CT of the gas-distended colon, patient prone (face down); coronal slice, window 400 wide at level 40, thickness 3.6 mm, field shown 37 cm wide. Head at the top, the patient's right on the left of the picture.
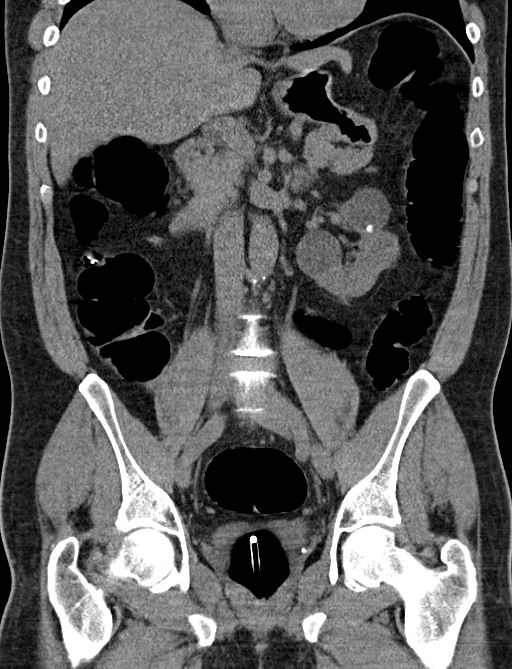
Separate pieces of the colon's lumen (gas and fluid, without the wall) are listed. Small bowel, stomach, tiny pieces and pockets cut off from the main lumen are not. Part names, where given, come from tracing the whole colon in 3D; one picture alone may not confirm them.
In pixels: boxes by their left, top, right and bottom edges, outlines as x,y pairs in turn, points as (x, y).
10 separate pieces of colon lumen.
1. Hepatic flexure, on the patient's right: (l=75, t=165, r=90, b=184); 0.9 cm wide; filled with gas.
2. Cecum-ascending junction, on the patient's right: (l=79, t=255, r=152, b=338); 3.0 cm wide; gas-filled, no fluid.
3. Transverse colon running into the hepatic flexure, on the patient's right: (l=96, t=138, r=165, b=214); 3.3 cm wide; filled with gas.
4. Cecum, on the patient's right: (l=104, t=333, r=167, b=379); 2.9 cm wide; gas only.
5. Upper rectum or lowest sigmoid colon, across the midline: (l=206, t=450, r=305, b=511); 4.0 cm wide; gas-filled, no fluid.
6. Rectum, near the midline: outline (258,535,269,538,268,540,272,543,278,556,279,565,283,566,285,574,278,585,259,596,250,587,234,578,232,574,244,547,241,545,243,538,249,536,248,553,253,585,255,592,260,592,262,587,262,559); 1.6 cm wide; gas only.
7. Descending colon near the sigmoid colon, on the patient's left: outline (421,297,429,318,421,325,425,331,418,329,419,338,406,345,400,339,392,338,389,345,406,353,406,369,398,371,387,386,381,388,376,384,379,379,372,376,368,369,369,354,377,343,374,341,376,333,391,313,394,312,400,318,407,316,401,308,401,302,407,301,415,305,414,299); 2.4 cm wide; filled with gas.
8. Left colic (splenic) flexure, on the patient's left: outline (395,24,406,24,426,31,434,40,435,50,428,57,413,63,397,82,389,87,380,87,370,78,371,65,379,48,381,35); 3.1 cm wide; no fluid.
9. Descending colon, on the patient's left: (l=407, t=91, r=466, b=262); 3.8 cm wide; no fluid.
10. Descending colon running into the left colic (splenic) flexure, on the patient's left: (l=411, t=68, r=438, b=85); 0.8 cm wide; no fluid.